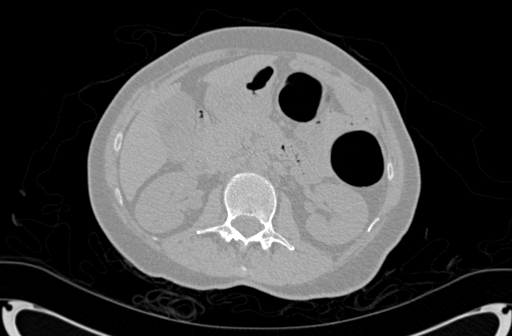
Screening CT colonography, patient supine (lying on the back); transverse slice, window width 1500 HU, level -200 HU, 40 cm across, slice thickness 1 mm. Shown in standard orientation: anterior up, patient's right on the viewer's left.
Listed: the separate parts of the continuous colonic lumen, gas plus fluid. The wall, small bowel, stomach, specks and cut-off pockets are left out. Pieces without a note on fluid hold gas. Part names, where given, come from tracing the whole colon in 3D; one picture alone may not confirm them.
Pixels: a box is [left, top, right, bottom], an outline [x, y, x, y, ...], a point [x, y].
The slice lies about 8 cm above the top of the iliac crests. Colon lumen: 2 pieces.
Transverse colon, on the patient's left, at [279, 73, 320, 121]: 3.0 cm wide. Descending colon, on the patient's left, at [331, 131, 382, 186]: 3.9 cm wide.